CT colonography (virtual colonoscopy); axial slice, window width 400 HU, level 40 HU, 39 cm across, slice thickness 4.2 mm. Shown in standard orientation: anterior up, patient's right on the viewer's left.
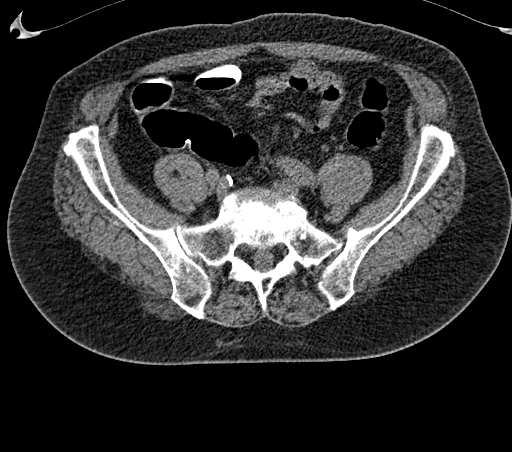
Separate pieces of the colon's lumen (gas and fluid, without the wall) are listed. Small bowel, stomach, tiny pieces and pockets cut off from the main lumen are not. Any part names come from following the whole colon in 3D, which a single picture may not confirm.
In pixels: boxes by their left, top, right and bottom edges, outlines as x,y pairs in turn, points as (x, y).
Patient prone (lying on the front): fluid settles along the anterior wall.
Height: about 5 cm below the iliac crests. 6 separate pieces of colon lumen.
1. Loop of colon, on the patient's right: (l=134, t=79, r=167, b=108); 1.8 cm wide; about 15% fluid, contrast-tagged, about 460 HU, up to 5 mm deep, fluid at (l=145, t=79, r=164, b=84).
2. Loop of colon, on the patient's right: outline (159,111,206,119,228,130,232,140,237,137,249,139,252,148,242,162,228,162,206,157,194,150,190,137,185,138,181,145,161,144,154,140,143,124,148,116); 2.6 cm wide; no fluid.
3. Loop of colon, on the patient's right: (l=197, t=65, r=236, b=87); 1.5 cm wide; about 60% fluid, tagged bright, near 750 HU, up to 11 mm deep, fluid at (l=198, t=65, r=236, b=79).
4. Loop of colon, on the patient's left: (l=349, t=122, r=375, b=145); 1.7 cm wide; gas only.
5. Loop of colon, on the patient's left: (l=358, t=113, r=381, b=125); 0.7 cm wide; gas only.
6. Loop of colon, on the patient's left: (l=364, t=85, r=385, b=107); 1.4 cm wide; gas-filled, no fluid.